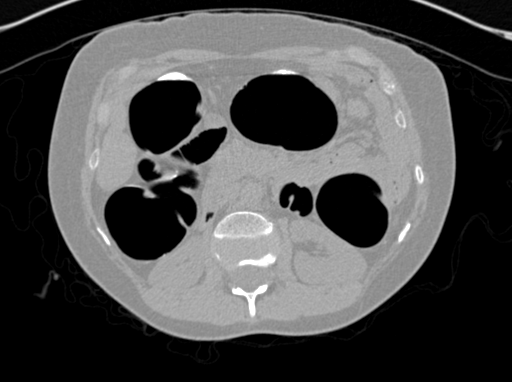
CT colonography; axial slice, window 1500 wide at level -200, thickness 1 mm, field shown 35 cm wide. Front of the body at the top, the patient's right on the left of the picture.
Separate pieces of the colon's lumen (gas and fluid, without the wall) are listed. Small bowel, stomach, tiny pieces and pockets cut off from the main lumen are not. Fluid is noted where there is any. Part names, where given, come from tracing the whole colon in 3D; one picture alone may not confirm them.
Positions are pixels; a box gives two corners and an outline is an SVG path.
Position: prone, as the fluid layers on the front side.
The slice lies about 9 cm above the iliac crests. 4 separate pieces of colon lumen.
| Part | Side | Place | Width | Content |
| --- | --- | --- | --- | --- |
| hepatic flexure running into the ascending colon | on the patient's right | x1=105 y1=172 x2=195 y2=259 | 4.1 cm | gas |
| transverse colon | on the patient's right | x1=129 y1=72 x2=200 y2=153 | 4.3 cm | fluid fills about 5%, tagged (1070 HU), up to 7 mm deep, fluid at x1=156 y1=72 x2=189 y2=81 |
| transverse colon | on the patient's left | x1=231 y1=70 x2=336 y2=149 | 4.9 cm | under 5% fluid, tagged bright, near 580 HU, up to 4 mm deep, fluid at x1=273 y1=70 x2=292 y2=75 |
| descending colon | on the patient's left | x1=316 y1=174 x2=387 y2=246 | 4.0 cm | gas |